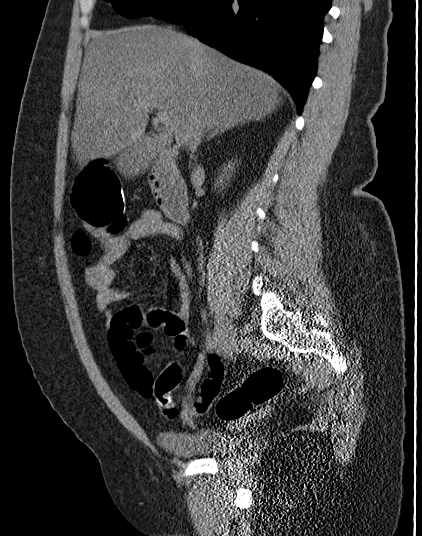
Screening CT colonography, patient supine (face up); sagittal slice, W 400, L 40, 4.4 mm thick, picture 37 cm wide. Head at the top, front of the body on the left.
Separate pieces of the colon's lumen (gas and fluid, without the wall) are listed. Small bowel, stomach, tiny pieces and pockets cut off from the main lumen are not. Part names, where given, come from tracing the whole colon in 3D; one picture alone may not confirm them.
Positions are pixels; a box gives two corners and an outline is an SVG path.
The plane lies 4 cm right of the midline. 3 separate pieces of colon lumen.
| Part | Place | Width | Content |
| --- | --- | --- | --- |
| transverse colon | x1=71 y1=166 x2=122 y2=224 | 4.1 cm | gas-filled; some tagged residue lies along the wall |
| cecum | x1=140 y1=334 x2=150 y2=344 | 0.8 cm | filled with gas |
| sigmoid colon | outline M266 368L278 374L280 381L278 390L270 397L257 403L248 398L249 406L239 416L226 419L221 417L218 413L220 401L231 393L236 392L239 388L242 390L249 377L250 379L256 372Z | 2.4 cm | no fluid |